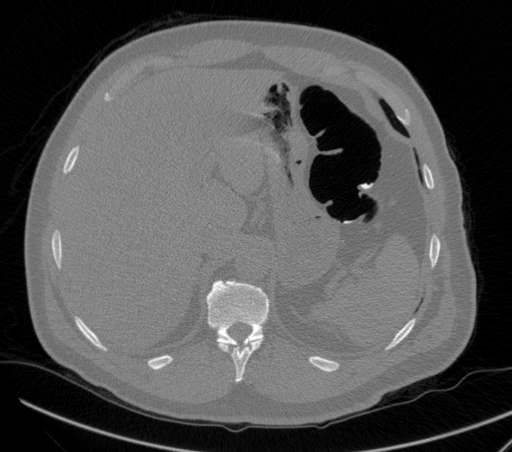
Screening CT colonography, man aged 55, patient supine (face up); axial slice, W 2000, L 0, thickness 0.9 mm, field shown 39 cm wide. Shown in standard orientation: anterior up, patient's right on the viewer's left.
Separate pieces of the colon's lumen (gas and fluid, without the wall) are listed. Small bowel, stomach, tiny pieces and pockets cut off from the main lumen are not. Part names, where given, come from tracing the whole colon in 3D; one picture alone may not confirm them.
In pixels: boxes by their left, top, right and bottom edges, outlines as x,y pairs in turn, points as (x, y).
Level: about 15 cm above the iliac crests. One piece of colon lumen.
1. Transverse colon near the left colic (splenic) flexure, on the patient's left: outline (313,86,334,95,374,133,380,149,377,175,373,181,356,185,357,196,364,195,374,204,370,217,368,211,352,219,333,217,327,210,333,199,322,202,310,188,314,159,318,155,336,155,344,149,319,149,317,138,326,128,313,135,304,123,301,95); 3.4 cm wide; gas, with bright residue at its wall.